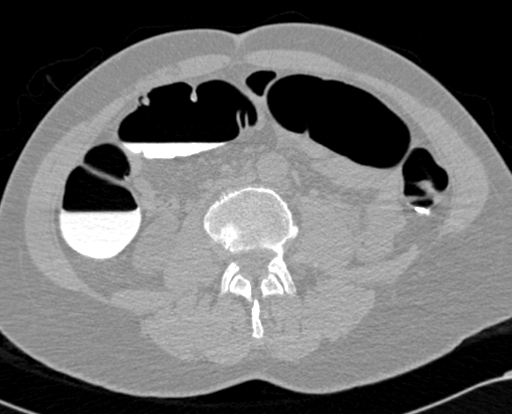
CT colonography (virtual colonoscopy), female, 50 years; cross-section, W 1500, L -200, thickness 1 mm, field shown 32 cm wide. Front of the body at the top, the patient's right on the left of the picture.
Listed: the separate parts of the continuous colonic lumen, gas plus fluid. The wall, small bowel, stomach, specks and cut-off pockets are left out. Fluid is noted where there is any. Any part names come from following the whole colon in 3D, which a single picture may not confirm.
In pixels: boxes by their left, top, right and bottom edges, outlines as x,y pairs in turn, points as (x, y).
Patient supine (face up): fluid settles along the back wall.
Level: about 2 cm above the top of the iliac crests. The open lumen of the colon shows in 5 places.
1. Ascending colon, on the patient's right: (l=61, t=167, r=138, b=259); 4.7 cm wide; fluid fills about 60%, contrast-tagged, about 590 HU, up to 33 mm deep, fluid at (l=61, t=207, r=138, b=259).
2. Ascending colon, on the patient's right: (l=85, t=144, r=128, b=177); 1.7 cm wide.
3. Transverse colon, on the patient's right: (l=119, t=81, r=256, b=158); 3.8 cm wide; fluid fills about 15%, contrast-tagged, about 750 HU, up to 11 mm deep, fluid at (l=124, t=141, r=223, b=158).
4. Sigmoid colon, on the patient's left: outline (292,75,341,82,378,100,408,131,409,141,398,162,385,167,362,164,316,141,307,128,297,132,283,126,270,110,268,93,277,81); 4.2 cm wide.
5. Descending colon, on the patient's left: outline (415,149,425,150,434,163,445,172,447,182,443,189,436,188,431,178,424,178,412,183,424,193,422,195,406,194,404,192,405,178,403,166); 1.7 cm wide.
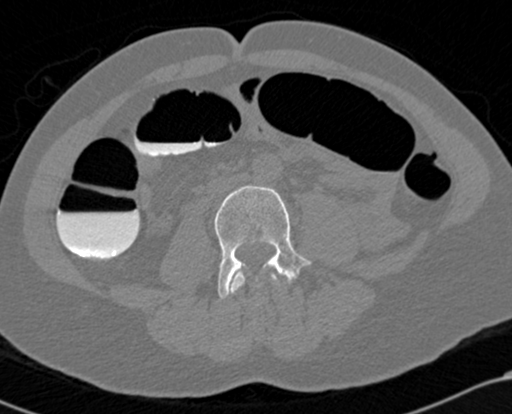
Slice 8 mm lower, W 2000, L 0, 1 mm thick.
Colon lumen: 5 pieces.
1. Ascending colon, on the patient's right: (l=58, t=185, r=137, b=259); 4.1 cm wide; 75% of it is fluid, tagged bright, near 600 HU, up to 33 mm deep, fluid at (l=58, t=207, r=137, b=259).
2. Ascending colon, on the patient's right: (l=73, t=138, r=137, b=189); 3.0 cm wide.
3. Transverse colon, on the patient's right: (l=136, t=90, r=239, b=156); 3.8 cm wide; 20% of it is fluid, tagged bright, near 710 HU, up to 12 mm deep, fluid at (l=136, t=138, r=221, b=156).
4. Sigmoid colon, on the patient's left: outline (283,73,344,81,383,102,413,132,412,149,401,166,372,169,317,142,312,132,299,136,271,124,260,108,259,93,270,78); 4.2 cm wide.
5. Descending colon, on the patient's left: (l=405, t=153, r=449, b=198); 2.0 cm wide.
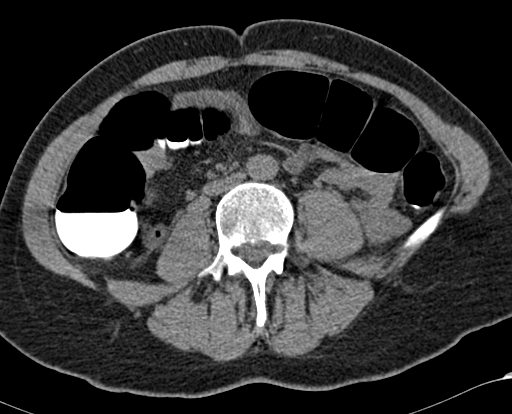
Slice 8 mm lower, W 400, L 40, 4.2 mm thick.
8 separate pieces of colon lumen.
1. Ascending colon, on the patient's right: (l=57, t=138, r=142, b=256); 4.6 cm wide; 40% of it is fluid, tagged (590 HU), up to 31 mm deep, fluid at (l=57, t=208, r=129, b=256).
2. Cecum near the ascending colon, on the patient's right: (l=102, t=95, r=164, b=148); 2.9 cm wide.
3. Transverse colon, on the patient's right: (l=159, t=113, r=200, b=147); 2.0 cm wide; 25% of it is fluid, tagged (480 HU), up to 7 mm deep, fluid at (l=159, t=137, r=198, b=147).
4. Transverse colon, on the patient's right: (l=205, t=114, r=221, b=135); 0.8 cm wide.
5. Sigmoid colon, near the midline: (l=250, t=72, r=326, b=137); 3.8 cm wide.
6. Sigmoid colon, on the patient's left: (l=319, t=81, r=370, b=149); 2.5 cm wide.
7. Sigmoid colon, on the patient's left: outline (385,112,390,112,393,116,398,115,412,125,416,133,416,144,411,154,398,167,391,170,376,170,358,160,353,155,353,150,367,129,370,142,379,135,391,118); 2.4 cm wide.
8. Descending colon near the sigmoid colon, on the patient's left: (l=405, t=154, r=440, b=203); 2.0 cm wide.